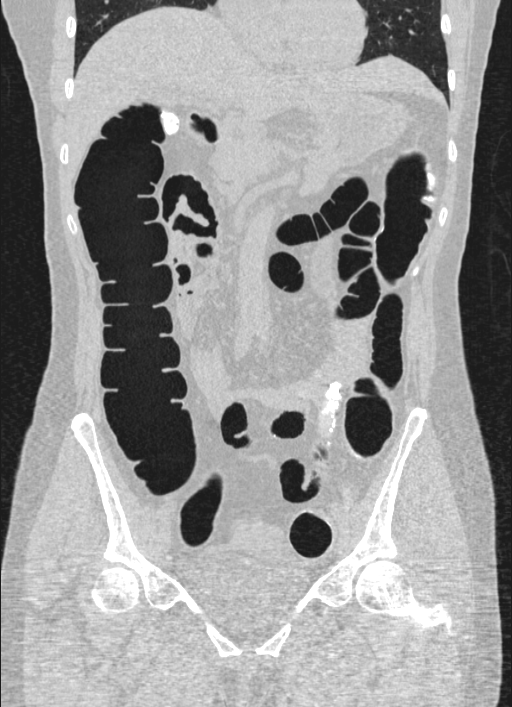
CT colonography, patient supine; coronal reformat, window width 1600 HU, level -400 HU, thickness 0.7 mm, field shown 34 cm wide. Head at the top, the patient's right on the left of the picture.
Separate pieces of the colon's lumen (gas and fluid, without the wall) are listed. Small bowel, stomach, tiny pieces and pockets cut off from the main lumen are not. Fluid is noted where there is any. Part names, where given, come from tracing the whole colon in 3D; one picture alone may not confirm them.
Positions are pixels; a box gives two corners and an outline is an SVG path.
Colon lumen: 5 pieces.
Ascending colon near the hepatic flexure, on the patient's right, at outline M144 105L159 113L164 137L150 142L158 146L162 172L156 182L149 181L151 193L136 197L156 201V216L142 223L163 227L166 253L151 266L166 265L171 279L167 297L151 307L168 312L171 330L158 336L171 338L179 352L176 366L160 370L177 371L185 382L183 397L169 401L188 413L194 444L186 480L161 494L136 473L143 459L126 455L107 418L105 394L119 389L102 385V361L105 352L126 349L105 344L104 329L112 324L104 322V311L130 304L103 300L104 284L117 281L100 279L75 201L91 146L107 138L103 126L131 106Z: 4.4 cm wide, gas-filled; some tagged residue lies along the wall. Sigmoid colon, on the patient's right, at x1=181 y1=480 x2=220 y2=544: 2.1 cm wide. Sigmoid colon, on the patient's left, at x1=290 y1=513 x2=330 y2=556: 2.6 cm wide. Sigmoid-descending junction, on the patient's left, at x1=345 y1=380 x2=391 y2=455: 3.1 cm wide. Descending colon, on the patient's left, at outline M412 156H419L423 163L425 192L419 201L430 212L429 217L423 219L426 230L404 273L388 280L378 267L376 242L385 229L387 176L398 161Z: 2.6 cm wide, gas-filled; some tagged residue lies along the wall.